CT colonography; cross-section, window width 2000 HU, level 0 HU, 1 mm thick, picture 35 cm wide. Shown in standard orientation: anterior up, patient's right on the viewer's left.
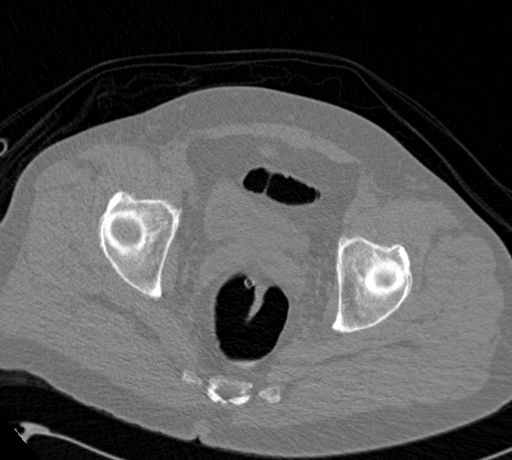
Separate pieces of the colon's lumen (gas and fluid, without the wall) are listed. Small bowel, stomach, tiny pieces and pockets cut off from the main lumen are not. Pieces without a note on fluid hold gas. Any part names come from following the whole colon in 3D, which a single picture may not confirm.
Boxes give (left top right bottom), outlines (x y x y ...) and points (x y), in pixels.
The fluid lies against the back wall of the bowel, so the patient is supine (lying on the back).
Height: about 12 cm below the top of the iliac crests. Colon lumen: 3 pieces.
| Part | Side | Place | Width | Content |
| --- | --- | --- | --- | --- |
| rectum | near the midline | (216 277 287 367) | 2.6 cm | fluid fills about 5%, about 170 HU, up to 7 mm deep, fluid at (229 358 255 367) |
| sigmoid colon | near the midline | (243 169 268 191) | 1.3 cm | gas |
| sigmoid colon | near the midline | (267 174 315 203) | 1.6 cm | gas |
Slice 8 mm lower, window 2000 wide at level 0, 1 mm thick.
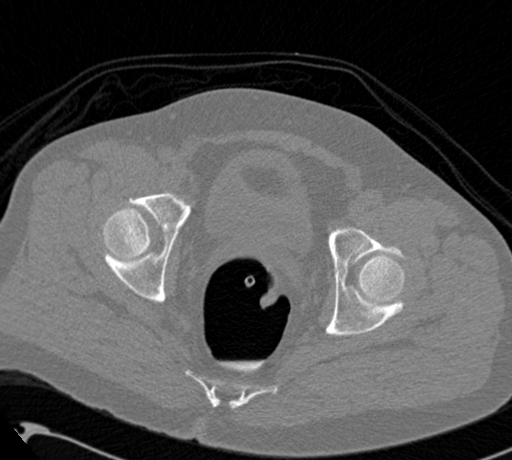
The open lumen of the colon shows in one place.
| Part | Side | Place | Width | Content |
| --- | --- | --- | --- | --- |
| rectum | near the midline | (204 260 289 371) | 4.5 cm | about 5% fluid, contrast-tagged, about 370 HU, up to 9 mm deep, fluid at (215 358 264 371) |
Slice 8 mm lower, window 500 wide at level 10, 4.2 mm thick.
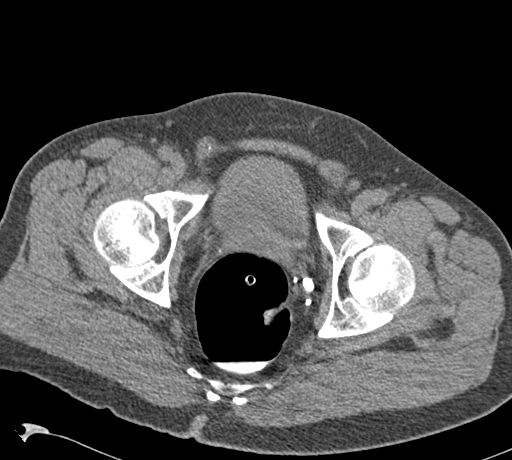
The open lumen of the colon shows in one place.
| Part | Side | Place | Width | Content |
| --- | --- | --- | --- | --- |
| rectum | near the midline | (197 256 288 373) | 4.6 cm | 10% of it is fluid, contrast-tagged, about 450 HU, up to 11 mm deep, fluid at (211 358 270 373) |